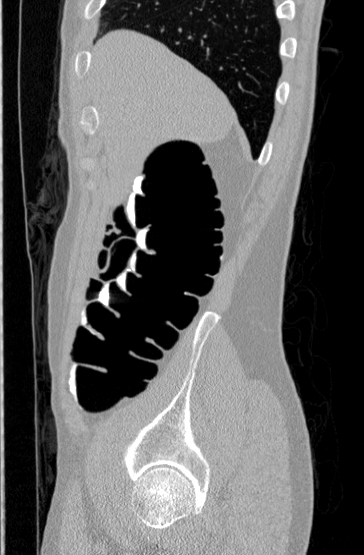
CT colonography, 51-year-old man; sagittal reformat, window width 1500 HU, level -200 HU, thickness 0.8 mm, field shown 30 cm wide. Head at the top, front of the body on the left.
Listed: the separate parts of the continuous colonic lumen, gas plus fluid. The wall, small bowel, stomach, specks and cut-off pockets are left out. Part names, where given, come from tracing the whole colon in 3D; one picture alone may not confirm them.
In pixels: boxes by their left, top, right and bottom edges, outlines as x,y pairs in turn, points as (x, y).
The fluid lies against the anterior wall of the bowel, so the patient is prone.
The plane lies 10 cm right of the midline. The open lumen of the colon shows in one place.
Stretch from the hepatic flexure to the cecum at outline (176,140,196,144,201,164,210,170,219,200,213,210,223,218,213,228,222,238,212,245,221,247,218,270,203,274,212,279,205,294,182,293,197,300,185,327,164,321,177,333,170,348,144,337,160,358,127,352,156,365,156,373,142,380,144,389,89,411,70,391,71,368,108,369,73,359,77,330,81,326,104,341,88,321,87,306,99,303,119,318,100,292,114,282,131,297,117,278,138,250,157,253,136,240,152,224,132,223,127,207,135,179,146,177,150,154): 6.1 cm wide, 5% of it is fluid, tagged bright, near 1220 HU, fluid at (l=127, t=177, r=145, b=223), (l=136, t=229, r=149, b=249), (l=117, t=253, r=137, b=288), (l=100, t=286, r=110, b=304) and (l=69, t=366, r=77, b=398).